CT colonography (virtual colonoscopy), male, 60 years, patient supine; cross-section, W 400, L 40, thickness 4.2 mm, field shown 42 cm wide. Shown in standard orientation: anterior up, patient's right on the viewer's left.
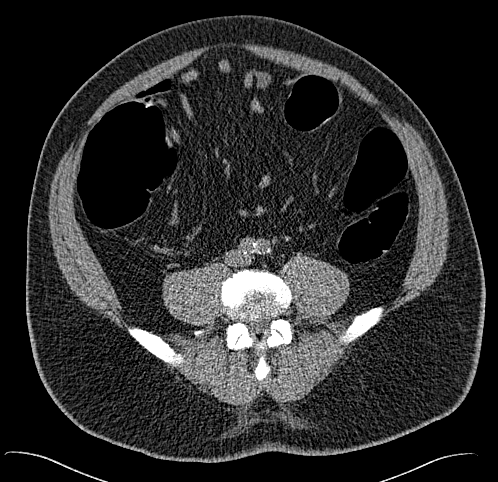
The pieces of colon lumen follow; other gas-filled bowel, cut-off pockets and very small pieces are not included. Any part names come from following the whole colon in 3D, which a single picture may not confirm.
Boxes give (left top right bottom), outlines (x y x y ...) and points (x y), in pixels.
Level: at the iliac crests. The open lumen of the colon shows in 4 places.
1. Ascending colon near the cecum, on the patient's right: (78 103 164 226); 6.4 cm wide; gas only.
2. Sigmoid colon, on the patient's left: (286 77 336 128); 3.6 cm wide; no fluid.
3. Descending colon near the sigmoid colon, on the patient's left: outline (397 197 403 203 406 212 389 246 381 247 378 255 366 259 359 258 354 261 347 257 342 252 340 244 348 228 364 220 367 225 371 225 372 214 377 212 383 203); 2.9 cm wide; filled with gas.
4. Sigmoid colon, on the patient's left: outline (381 131 389 133 397 140 405 160 404 173 365 205 352 207 347 204 346 192 361 146 370 135); 4.0 cm wide; gas-filled, no fluid.
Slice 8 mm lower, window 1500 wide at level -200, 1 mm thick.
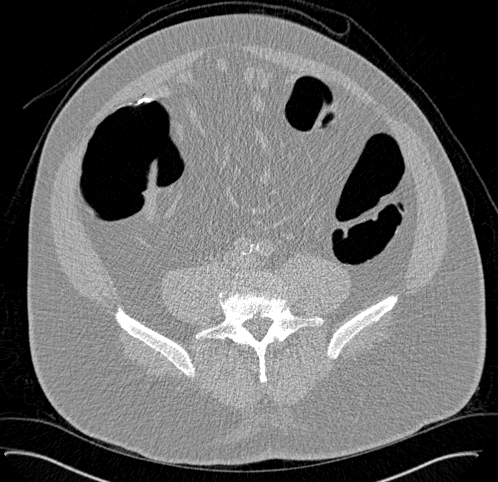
4 separate pieces of colon lumen.
1. Stretch from the ascending colon to the cecum, on the patient's right: outline (153 101 168 115 167 134 182 161 181 174 167 185 158 185 158 158 154 158 145 175 145 188 140 192 141 207 126 217 104 219 86 200 80 185 88 143 109 115 123 107 135 108); 5.3 cm wide; gas, with bright residue at its wall.
2. Sigmoid colon, on the patient's left: outline (302 77 319 80 328 88 331 94 329 102 324 98 322 100 311 127 306 130 294 127 286 117 285 110 297 80); 2.7 cm wide; gas-filled, no fluid.
3. Descending colon near the sigmoid colon, on the patient's left: outline (391 204 396 208 401 219 383 248 362 262 342 262 333 249 333 233 341 230 343 240 352 227 369 220 376 221 379 213); 2.9 cm wide; gas only.
4. Sigmoid colon near the descending colon, on the patient's left: outline (377 134 390 136 396 142 404 167 400 179 372 207 352 218 339 220 336 209 345 184 368 140); 3.8 cm wide; no fluid.
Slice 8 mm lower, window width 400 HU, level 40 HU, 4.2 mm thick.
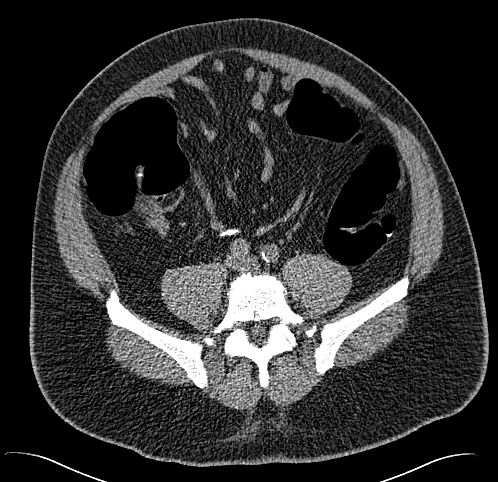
The open lumen of the colon shows in 4 places.
1. Stretch from the ascending colon to the cecum, on the patient's right: outline (149 98 164 102 173 112 174 141 186 160 186 177 167 191 150 191 145 188 149 166 145 162 135 163 129 171 129 204 119 212 106 211 91 196 92 188 85 175 87 159 98 133 113 117); 5.0 cm wide; no fluid.
2. Sigmoid colon, on the patient's left: outline (305 80 316 85 322 98 330 97 340 111 345 109 353 114 357 125 352 134 340 139 301 132 290 125 287 111 294 99 298 83); 3.4 cm wide; gas-filled, no fluid.
3. Sigmoid colon near the descending colon, on the patient's left: outline (382 148 390 152 395 166 395 182 384 193 383 203 370 209 369 216 359 223 333 226 350 236 377 225 385 239 359 262 340 261 329 252 325 242 333 207 354 172); 3.2 cm wide; no fluid.
4. Descending colon, on the patient's left: (383 220 391 232); 0.7 cm wide; filled with gas.